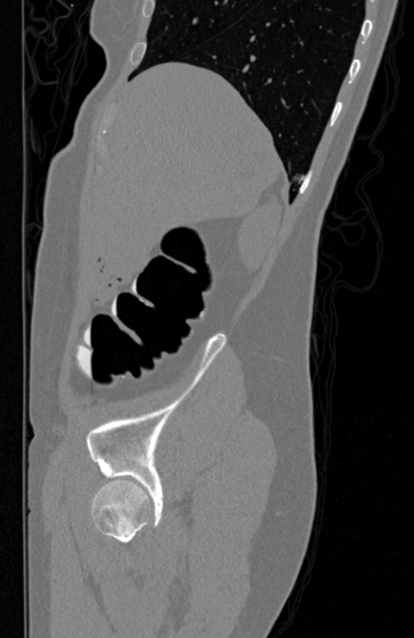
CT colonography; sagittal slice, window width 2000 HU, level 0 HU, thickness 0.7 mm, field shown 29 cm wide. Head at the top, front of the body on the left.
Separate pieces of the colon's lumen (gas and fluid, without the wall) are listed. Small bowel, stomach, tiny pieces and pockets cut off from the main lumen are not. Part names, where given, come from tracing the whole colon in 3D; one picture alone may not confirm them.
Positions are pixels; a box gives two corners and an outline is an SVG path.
The fluid lies against the front wall of the bowel, so the patient is prone (lying on the front).
The plane lies 9 cm right of the midline. One piece of colon lumen.
| Part | Place | Width | Content |
| --- | --- | --- | --- |
| stretch from the ascending colon to the cecum | outline M176 228L191 229L202 245L209 274V283L200 293L202 308L195 317L184 320L188 333L180 337L175 351L162 350L158 357L154 355L152 367L140 366L137 377L126 369L117 374L111 372L109 382H98L82 371L76 360L77 347L85 343V331L93 319L98 314L108 316L142 346L135 330L112 312L115 297L129 293L146 307L154 308L155 304L135 293L132 286L134 279L157 257L191 274L197 273L194 267L161 248L164 236Z | 3.4 cm | 5% of it is fluid, tagged bright, near 690 HU, up to 13 mm deep, fluid at x1=132 y1=279 x2=137 y2=292, x1=112 y1=297 x2=117 y2=315 and x1=76 y1=326 x2=93 y2=377 |